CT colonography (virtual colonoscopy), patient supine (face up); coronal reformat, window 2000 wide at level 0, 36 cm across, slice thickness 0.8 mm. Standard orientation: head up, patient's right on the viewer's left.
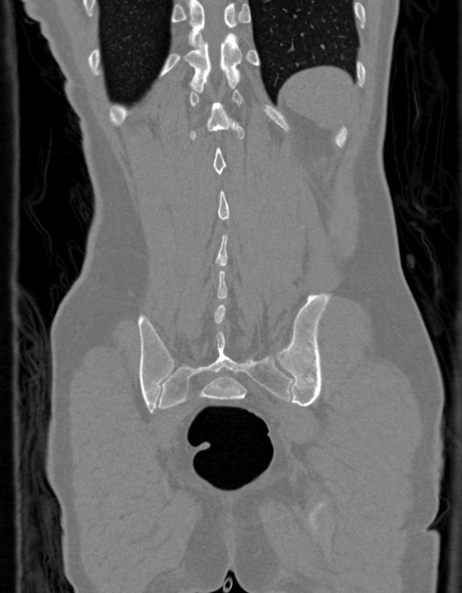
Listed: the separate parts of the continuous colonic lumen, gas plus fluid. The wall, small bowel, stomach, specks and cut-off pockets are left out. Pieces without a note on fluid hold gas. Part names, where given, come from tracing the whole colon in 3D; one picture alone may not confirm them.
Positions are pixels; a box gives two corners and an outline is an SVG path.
One piece of colon lumen.
| Part | Side | Place | Width |
| --- | --- | --- | --- |
| rectum | near the midline | x1=188 y1=407 x2=272 y2=489 | 4.7 cm |